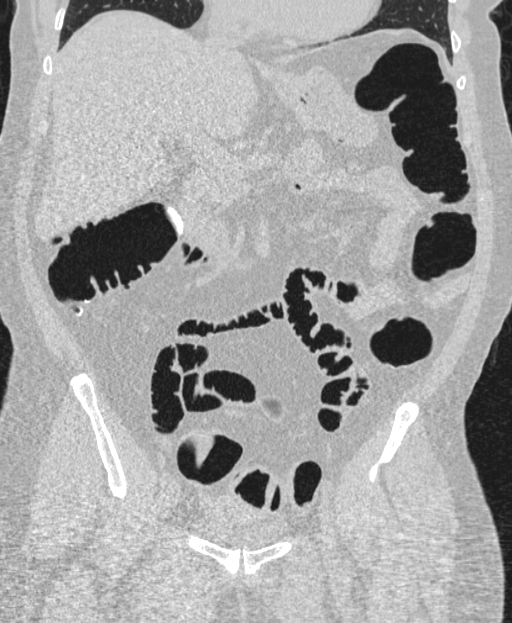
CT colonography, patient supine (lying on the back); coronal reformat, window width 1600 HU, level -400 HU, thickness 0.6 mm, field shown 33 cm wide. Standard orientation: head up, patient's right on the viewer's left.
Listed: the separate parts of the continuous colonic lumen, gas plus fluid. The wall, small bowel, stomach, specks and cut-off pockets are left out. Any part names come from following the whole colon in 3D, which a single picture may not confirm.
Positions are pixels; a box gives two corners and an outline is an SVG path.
The open lumen of the colon shows in 8 places.
| Part | Side | Place | Width | Content |
| --- | --- | --- | --- | --- |
| colon | on the patient's right | outline M151 202L161 205L163 210L171 208L178 222V231L172 217L164 213L176 240L163 256L149 262L146 272L138 263L140 275L130 279L128 286L114 269L115 286L106 278L107 289L102 291L90 274L89 283L94 290L91 298L58 299L50 284L49 268L61 248L71 243L75 229H86L90 222L96 226Z | 3.6 cm | a little fluid, tagged (860 HU), fluid at x1=164 y1=210 x2=175 y2=215 |
| colon | on the patient's right | outline M217 435L237 443L241 448L239 457L224 475L210 483H202L200 480L187 478L179 468V449L183 444L191 449L194 455V467L200 469L214 446Z | 1.7 cm | gas-filled, no fluid |
| colon | near the midline | outline M257 470L261 474L268 475L264 487L263 504L261 506L253 505L252 502L245 500L239 491L236 492V487L241 483L244 477Z | 1.6 cm | no fluid |
| colon | near the midline | x1=271 y1=487 x2=279 y2=510 | 0.4 cm | filled with gas |
| colon | on the patient's left | x1=294 y1=461 x2=320 y2=504 | 1.6 cm | gas only |
| colon | on the patient's left | outline M408 43L431 49L442 76L439 83L449 84L453 90L456 117L454 124L448 126L455 128L454 140L465 163L460 173L466 174L468 185L466 193L455 201L443 200V190L420 189L404 173V159L414 149L405 150L396 142L392 132L396 123L391 121L390 112L407 95L403 93L385 108L376 110L364 108L355 96L359 81L378 60L391 48Z | 3.5 cm | filled with gas |
| colon | on the patient's left | x1=371 y1=318 x2=431 y2=365 | 2.7 cm | no fluid |
| colon | on the patient's left | x1=413 y1=212 x2=475 y2=279 | 3.2 cm | filled with gas |